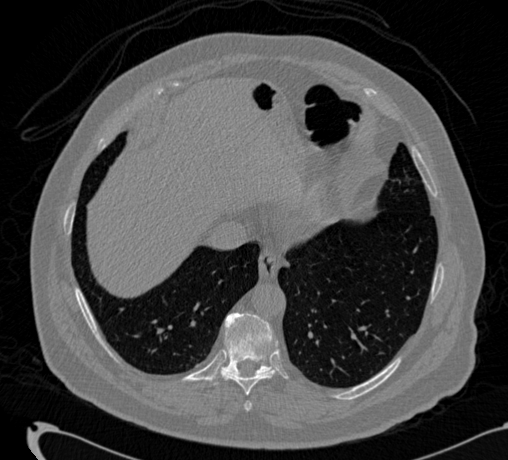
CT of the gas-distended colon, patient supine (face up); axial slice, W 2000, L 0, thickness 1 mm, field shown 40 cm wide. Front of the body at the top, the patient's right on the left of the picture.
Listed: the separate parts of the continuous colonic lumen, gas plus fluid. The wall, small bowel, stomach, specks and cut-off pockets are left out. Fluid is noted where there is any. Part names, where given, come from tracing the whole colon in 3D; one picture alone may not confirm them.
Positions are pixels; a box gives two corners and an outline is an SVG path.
Level: about 21 cm above the top of the iliac crests. Colon lumen: one piece.
1. Left colic (splenic) flexure, on the patient's left: outline M318 85L328 87L341 101L353 103L360 110L357 120L352 117L345 120L348 125L345 136L323 145L318 144V140H312L314 130L309 129L306 123V110L314 107L316 103L314 101L306 103L305 97L311 88Z; 2.8 cm wide.